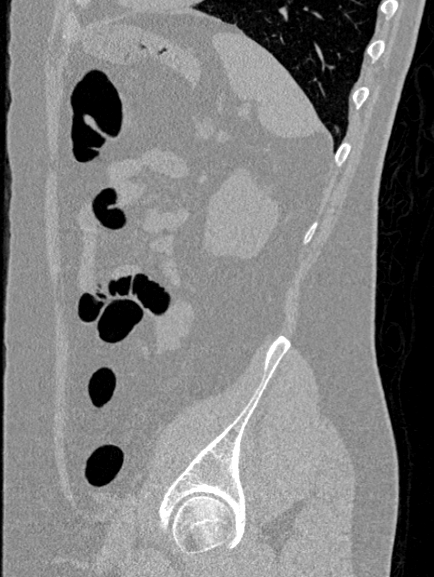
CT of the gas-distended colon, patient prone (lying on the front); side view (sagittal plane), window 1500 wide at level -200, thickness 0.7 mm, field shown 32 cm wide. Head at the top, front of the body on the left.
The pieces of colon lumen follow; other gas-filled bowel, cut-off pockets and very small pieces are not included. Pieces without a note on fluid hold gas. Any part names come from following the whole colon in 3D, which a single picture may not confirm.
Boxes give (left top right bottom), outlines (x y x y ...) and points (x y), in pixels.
The plane lies 9 cm left of the midline. Colon lumen: 4 pieces.
| Part | Place | Width |
| --- | --- | --- |
| transverse colon | (71 70 121 161) | 2.9 cm |
| sigmoid colon | (86 445 122 485) | 2.3 cm |
| sigmoid colon | (89 368 114 406) | 1.8 cm |
| sigmoid colon | (98 299 142 342) | 2.4 cm |